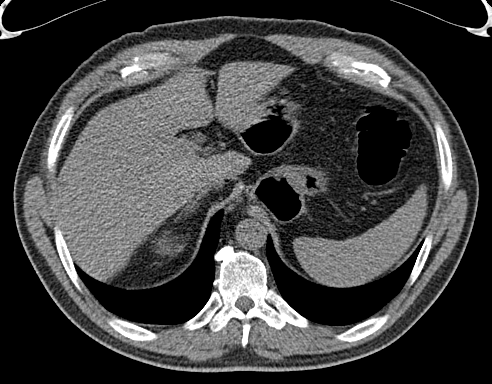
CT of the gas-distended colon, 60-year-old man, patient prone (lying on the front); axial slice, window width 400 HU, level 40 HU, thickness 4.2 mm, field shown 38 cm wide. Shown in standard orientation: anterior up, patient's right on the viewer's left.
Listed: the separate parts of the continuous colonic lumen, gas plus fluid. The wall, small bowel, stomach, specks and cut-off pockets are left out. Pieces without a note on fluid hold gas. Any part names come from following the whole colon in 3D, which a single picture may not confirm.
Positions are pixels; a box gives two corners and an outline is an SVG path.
Height: about 18 cm above the iliac crests. One piece of colon lumen.
| Part | Side | Place | Width |
| --- | --- | --- | --- |
| left colic (splenic) flexure | on the patient's left | x1=358 y1=110 x2=409 y2=183 | 3.1 cm |
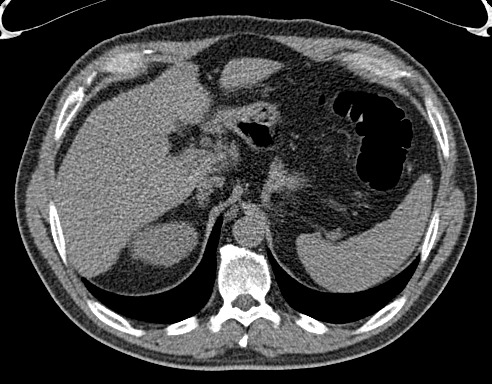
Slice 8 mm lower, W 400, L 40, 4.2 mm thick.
The open lumen of the colon shows in 2 places.
| Part | Side | Place | Width |
| --- | --- | --- | --- |
| transverse colon near the left colic (splenic) flexure | on the patient's left | x1=336 y1=97 x2=350 y2=112 | 0.9 cm |
| left colic (splenic) flexure | on the patient's left | x1=351 y1=96 x2=410 y2=187 | 3.0 cm |
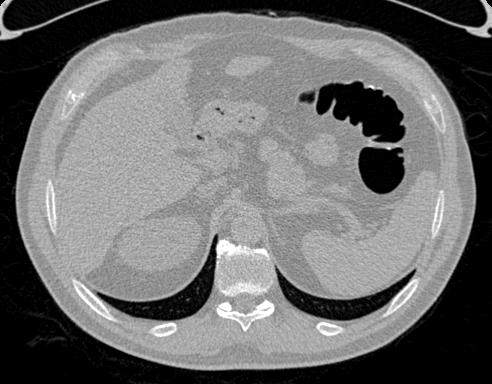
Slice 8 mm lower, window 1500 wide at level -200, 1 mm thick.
2 separate pieces of colon lumen.
| Part | Side | Place | Width |
| --- | --- | --- | --- |
| left colic (splenic) flexure running into the transverse colon | on the patient's left | outline M355 82H360L364 89L380 90L382 97L388 96L394 101L402 114L398 125L404 128L398 140H375L381 135H365L362 121L353 124L348 114L343 119L337 118L333 113L337 102L334 96L328 108L318 113L317 102L321 88Z | 2.8 cm |
| left colic (splenic) flexure | on the patient's left | x1=359 y1=148 x2=403 y2=192 | 3.2 cm |